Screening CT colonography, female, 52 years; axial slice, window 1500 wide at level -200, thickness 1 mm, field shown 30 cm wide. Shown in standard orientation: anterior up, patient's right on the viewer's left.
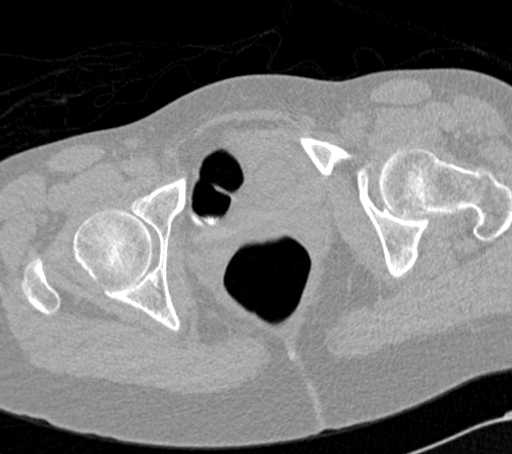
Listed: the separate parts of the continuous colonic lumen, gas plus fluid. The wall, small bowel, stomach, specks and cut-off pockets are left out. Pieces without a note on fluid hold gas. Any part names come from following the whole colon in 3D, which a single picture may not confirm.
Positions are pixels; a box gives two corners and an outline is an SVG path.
Patient supine (lying on the back): fluid settles along the back wall.
The slice lies about 14 cm below the iliac crests. Colon lumen: 2 pieces.
| Part | Side | Place | Width | Content |
| --- | --- | --- | --- | --- |
| colonic loop | on the patient's right | outline M219 151L225 152L237 163L242 181L232 190L212 182L215 191L229 198L228 206L224 213L215 217L221 218L220 220L212 224L205 222L196 224L190 218V212L194 211L192 205L195 186L201 178L200 171L205 159Z | 1.9 cm | 10% of it is fluid, tagged bright, near 310 HU, up to 8 mm deep, fluid at x1=190 y1=211 x2=221 y2=224 |
| rectum | near the midline | x1=224 y1=238 x2=309 y2=321 | 4.1 cm | gas |